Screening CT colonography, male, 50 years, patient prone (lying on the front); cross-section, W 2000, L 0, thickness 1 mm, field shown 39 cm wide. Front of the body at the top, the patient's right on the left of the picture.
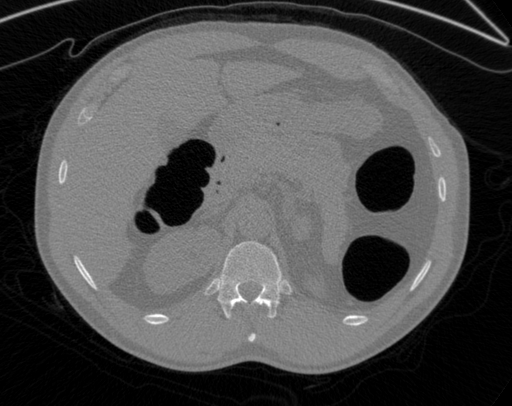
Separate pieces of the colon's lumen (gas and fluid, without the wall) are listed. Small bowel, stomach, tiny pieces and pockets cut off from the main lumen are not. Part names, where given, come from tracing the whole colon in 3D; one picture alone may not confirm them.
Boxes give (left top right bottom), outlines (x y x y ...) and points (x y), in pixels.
Level: about 16 cm above the iliac crests. 4 separate pieces of colon lumen.
Hepatic flexure, on the patient's right, at (136 211 158 232): 1.3 cm wide, gas only. Transverse colon running into the hepatic flexure, on the patient's right, at outline (190 140 207 143 214 157 211 165 203 168 208 180 199 187 201 202 187 220 170 225 147 205 146 197 156 182 158 168 165 167 169 155): 3.6 cm wide, gas-filled, no fluid. Descending colon, on the patient's left, at (343 236 408 300): 4.3 cm wide, gas-filled, no fluid. Transverse colon near the left colic (splenic) flexure, on the patient's left, at (356 147 413 211): 4.2 cm wide, filled with gas.